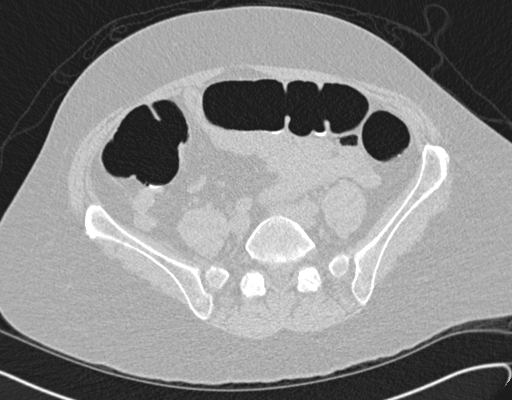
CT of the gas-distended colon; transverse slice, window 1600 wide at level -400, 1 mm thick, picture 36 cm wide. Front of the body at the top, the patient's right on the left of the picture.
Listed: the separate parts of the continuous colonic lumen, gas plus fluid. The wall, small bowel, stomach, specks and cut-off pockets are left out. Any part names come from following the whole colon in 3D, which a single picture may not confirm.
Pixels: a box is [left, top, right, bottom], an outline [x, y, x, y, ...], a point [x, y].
Patient supine (face up): fluid settles along the back wall.
Level: about 3 cm below the top of the iliac crests. 3 separate pieces of colon lumen.
1. Colon, on the patient's right: [102, 100, 186, 185]; 4.2 cm wide; filled with gas.
2. Colon, across the midline: [203, 80, 367, 136]; 3.8 cm wide; a little fluid, untagged (70 HU), up to 6 mm deep, fluid at [233, 129, 266, 136].
3. Colon, on the patient's left: [362, 111, 409, 159]; 3.1 cm wide; gas-filled, no fluid.
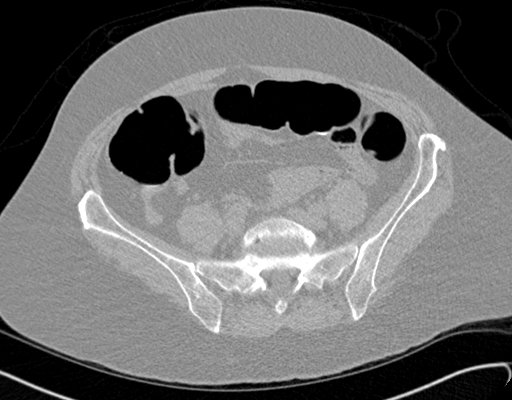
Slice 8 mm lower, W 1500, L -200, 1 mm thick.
Colon lumen: 3 pieces.
1. Colon, on the patient's right: [109, 96, 203, 183]; 4.1 cm wide; no fluid.
2. Colon, across the midline: [215, 81, 359, 134]; 3.5 cm wide; filled with gas.
3. Colon, on the patient's left: [362, 112, 404, 160]; 2.6 cm wide; gas-filled, no fluid.
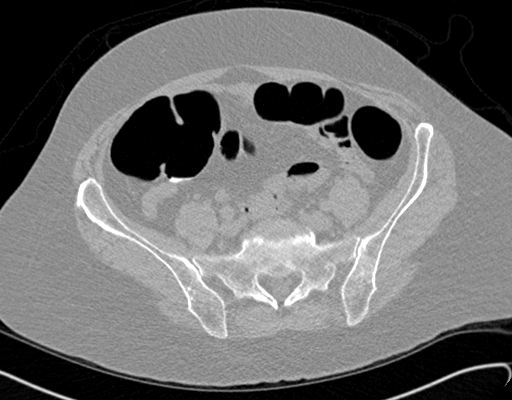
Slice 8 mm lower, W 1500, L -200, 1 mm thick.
4 separate pieces of colon lumen.
1. Colon, on the patient's right: [111, 91, 219, 182]; 4.0 cm wide; under 5% fluid, contrast-tagged, about 460 HU, up to 5 mm deep, fluid at [169, 176, 190, 182].
2. Colon, near the midline: [221, 131, 238, 158]; 1.2 cm wide; no fluid.
3. Colon, on the patient's left: [254, 83, 343, 124]; 2.6 cm wide; gas only.
4. Colon, on the patient's left: [352, 106, 400, 158]; 3.0 cm wide; no fluid.